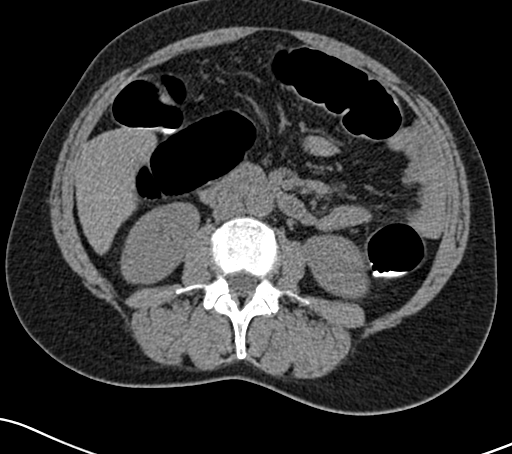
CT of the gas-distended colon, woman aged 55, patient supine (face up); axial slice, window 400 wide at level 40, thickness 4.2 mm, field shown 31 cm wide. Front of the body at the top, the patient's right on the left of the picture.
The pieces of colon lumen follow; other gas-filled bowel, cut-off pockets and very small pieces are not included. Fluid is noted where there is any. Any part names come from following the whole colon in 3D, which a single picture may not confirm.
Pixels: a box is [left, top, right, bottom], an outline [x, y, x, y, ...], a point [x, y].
The slice lies about 4 cm above the iliac crests. Colon lumen: 5 pieces.
Transverse colon, on the patient's right, at outline [137, 82, 145, 86, 151, 97, 163, 109, 174, 110, 178, 113, 179, 122, 176, 126, 171, 127, 171, 131, 165, 130, 169, 126, 167, 118, 161, 112, 158, 124, 161, 128, 155, 130, 141, 129, 138, 125, 126, 124, 116, 117, 114, 105, 117, 98, 127, 87]: 2.3 cm wide, fluid fills about 5%, up to 4 mm deep, fluid at [139, 125, 161, 130]. Hepatic flexure, on the patient's right, at [140, 172, 158, 195]: 0.8 cm wide. Transverse colon running into the hepatic flexure, on the patient's right, at outline [229, 113, 242, 117, 252, 128, 251, 140, 241, 147, 239, 159, 227, 170, 191, 188, 165, 192, 152, 166, 157, 150, 192, 126]: 3.4 cm wide. Transverse colon, on the patient's left, at outline [304, 49, 359, 71, 367, 83, 376, 82, 399, 116, 394, 131, 383, 137, 364, 131, 355, 133, 344, 123, 353, 109, 351, 105, 333, 110, 326, 101, 302, 94, 286, 80, 279, 56, 286, 61, 291, 54]: 2.8 cm wide. Descending colon, on the patient's left, at [369, 225, 421, 270]: 2.7 cm wide, gas-filled; some tagged residue lies along the wall.
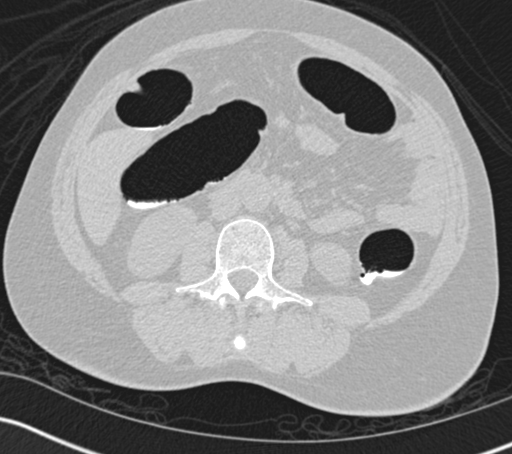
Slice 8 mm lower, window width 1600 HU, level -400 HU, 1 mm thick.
Colon lumen: 4 pieces.
Transverse colon, on the patient's right, at [116, 69, 191, 130]: 2.9 cm wide, a little fluid, contrast-tagged, about 350 HU, up to 4 mm deep, fluid at [147, 125, 160, 130]. Transverse colon running into the hepatic flexure, on the patient's right, at outline [234, 101, 256, 106, 265, 116, 265, 124, 257, 129, 257, 144, 239, 166, 221, 179, 207, 180, 189, 194, 170, 197, 167, 203, 145, 208, 128, 204, 121, 181, 138, 158, 172, 132]: 3.8 cm wide, about 5% fluid, contrast-tagged, about 520 HU, up to 7 mm deep, fluid at [127, 198, 168, 208]. Transverse colon, on the patient's left, at outline [311, 58, 338, 62, 376, 84, 393, 107, 394, 120, 390, 127, 382, 132, 356, 130, 346, 123, 343, 111, 334, 112, 313, 96, 299, 76, 300, 64]: 2.8 cm wide. Descending colon, on the patient's left, at [360, 229, 412, 271]: 2.4 cm wide, gas, with bright residue at its wall.
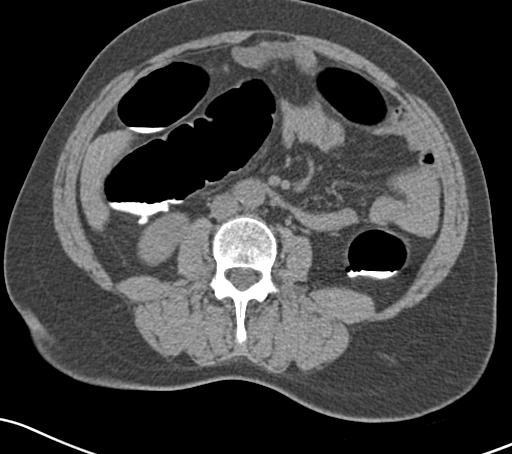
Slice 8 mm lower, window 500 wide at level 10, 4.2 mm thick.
The open lumen of the colon shows in 4 places.
Transverse colon running into the hepatic flexure, on the patient's right, at outline [251, 83, 268, 92, 273, 107, 267, 112, 267, 133, 242, 165, 211, 180, 205, 177, 200, 187, 164, 210, 139, 214, 110, 203, 108, 180, 124, 159, 153, 141, 166, 144, 171, 133, 182, 126, 194, 130, 197, 120, 211, 125, 215, 118, 207, 113, 210, 105]: 3.9 cm wide, about 5% fluid, contrast-tagged, about 660 HU, up to 12 mm deep, fluid at [110, 195, 182, 214]. Transverse colon, on the patient's right, at [119, 64, 205, 131]: 3.1 cm wide, about 5% fluid, contrast-tagged, about 660 HU, up to 4 mm deep, fluid at [130, 125, 162, 131]. Transverse colon, on the patient's left, at [322, 71, 381, 120]: 2.3 cm wide. Descending colon, on the patient's left, at [350, 231, 403, 270]: 2.3 cm wide, gas-filled; some tagged residue lies along the wall.